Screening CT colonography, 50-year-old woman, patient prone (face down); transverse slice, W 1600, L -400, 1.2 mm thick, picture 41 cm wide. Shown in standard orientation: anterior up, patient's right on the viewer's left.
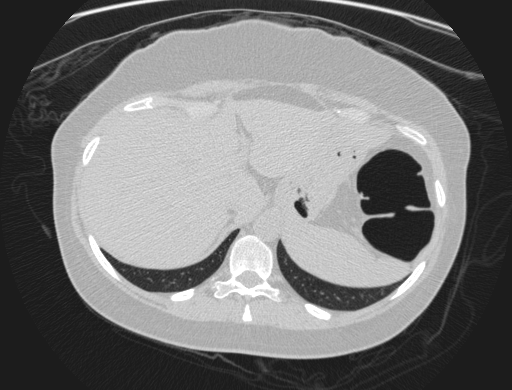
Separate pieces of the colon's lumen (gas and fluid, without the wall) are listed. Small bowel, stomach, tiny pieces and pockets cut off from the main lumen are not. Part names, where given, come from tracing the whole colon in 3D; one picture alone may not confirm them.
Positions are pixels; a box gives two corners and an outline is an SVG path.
Level: about 19 cm above the iliac crests. One piece of colon lumen.
1. Splenic flexure, on the patient's left: x1=357 y1=150 x2=433 y2=260; 4.2 cm wide; gas only.
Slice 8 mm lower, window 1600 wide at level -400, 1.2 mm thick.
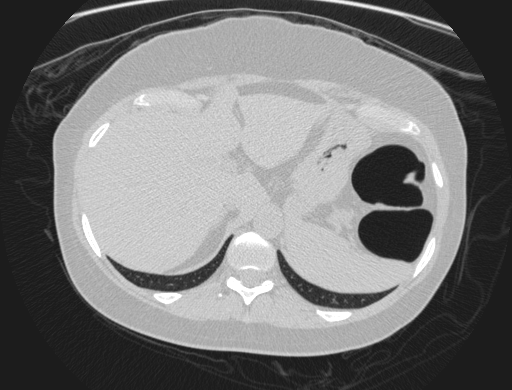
Colon lumen: 2 pieces.
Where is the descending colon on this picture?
On the patient's left, x1=359 y1=209 x2=432 y2=261, 3.8 cm wide, gas-filled, no fluid.
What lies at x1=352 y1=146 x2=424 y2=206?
Splenic flexure running into the transverse colon, 3.9 cm wide, gas only.
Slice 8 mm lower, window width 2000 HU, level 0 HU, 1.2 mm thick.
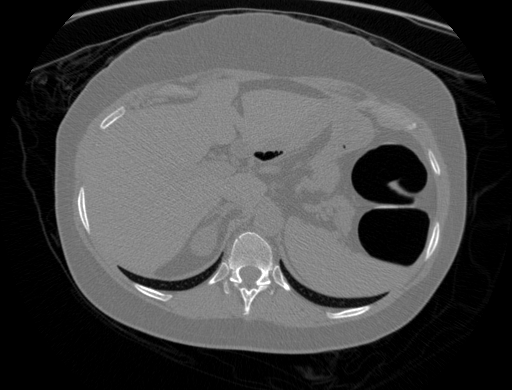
2 separate pieces of colon lumen.
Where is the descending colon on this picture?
On the patient's left, x1=358 y1=209 x2=428 y2=264, 4.2 cm wide, gas, with bright residue at its wall.
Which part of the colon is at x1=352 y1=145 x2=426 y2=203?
Splenic flexure running into the transverse colon, 2.9 cm wide, gas-filled, no fluid.